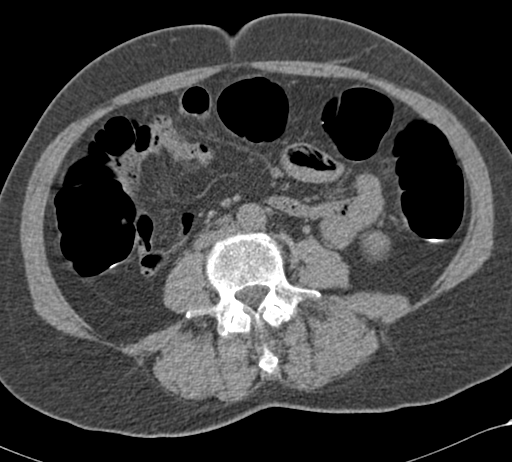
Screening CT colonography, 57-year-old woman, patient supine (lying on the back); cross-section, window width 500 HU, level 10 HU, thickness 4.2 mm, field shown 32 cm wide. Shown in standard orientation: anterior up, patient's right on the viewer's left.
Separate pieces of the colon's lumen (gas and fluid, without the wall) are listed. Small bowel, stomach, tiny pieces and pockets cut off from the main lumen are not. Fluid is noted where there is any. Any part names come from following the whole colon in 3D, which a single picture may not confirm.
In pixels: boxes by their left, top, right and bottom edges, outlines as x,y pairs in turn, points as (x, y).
Level: about 2 cm above the iliac crests. Colon lumen: 6 pieces.
Ascending colon near the cecum, on the patient's right, at (l=56, t=182, r=133, b=274): 3.7 cm wide. Upper cecum or lowest ascending colon, on the patient's right, at outline (83,162,88,162,91,165,103,168,107,170,108,173,102,176,67,183,66,180,73,168): 1.0 cm wide. Transverse colon near the hepatic flexure, on the patient's right, at outline (118,118,124,119,129,124,133,135,131,141,126,147,122,147,118,153,111,153,97,141,96,137,103,132,112,140,113,136,106,128,106,125,113,119): 1.3 cm wide. Transverse colon, near the midline, at (l=218, t=78, r=286, b=140): 3.3 cm wide. Transverse colon, on the patient's left, at (l=338, t=89, r=389, b=158): 2.9 cm wide. Descending colon, on the patient's left, at (l=395, t=125, r=462, b=242): 3.5 cm wide, under 5% fluid, up to 4 mm deep, fluid at (l=427, t=237, r=443, b=242).